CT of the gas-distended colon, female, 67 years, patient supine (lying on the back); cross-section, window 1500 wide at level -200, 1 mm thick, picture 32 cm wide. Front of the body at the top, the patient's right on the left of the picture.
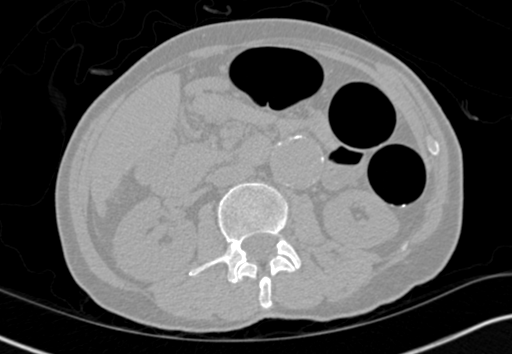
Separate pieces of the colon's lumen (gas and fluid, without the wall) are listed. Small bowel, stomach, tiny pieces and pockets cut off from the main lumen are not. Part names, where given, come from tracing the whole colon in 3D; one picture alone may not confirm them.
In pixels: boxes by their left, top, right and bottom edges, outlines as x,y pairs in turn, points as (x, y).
Height: about 6 cm above the top of the iliac crests. 3 separate pieces of colon lumen.
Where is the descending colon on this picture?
On the patient's left, (l=368, t=145, r=425, b=204), 3.5 cm wide, gas-filled, no fluid.
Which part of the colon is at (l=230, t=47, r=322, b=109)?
Transverse colon, 3.5 cm wide, gas only.
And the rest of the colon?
Transverse colon near the left colic (splenic) flexure, on the patient's left, (l=329, t=83, r=395, b=147), 3.9 cm wide, filled with gas.
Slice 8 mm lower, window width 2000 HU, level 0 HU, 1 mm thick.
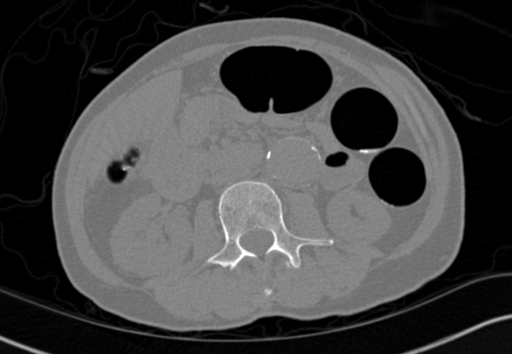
4 separate pieces of colon lumen.
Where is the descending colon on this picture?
On the patient's left, (l=369, t=148, r=425, b=205), 3.3 cm wide, gas only.
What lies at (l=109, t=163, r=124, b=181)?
Right colic (hepatic) flexure, 0.8 cm wide, gas only.
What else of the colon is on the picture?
Transverse colon, near the midline, (l=220, t=46, r=331, b=112), 3.6 cm wide, gas only.
Transverse colon, on the patient's left, (l=331, t=88, r=396, b=153), 3.8 cm wide, a little fluid, tagged bright, near 390 HU, up to 4 mm deep, fluid at (l=358, t=148, r=376, b=153).
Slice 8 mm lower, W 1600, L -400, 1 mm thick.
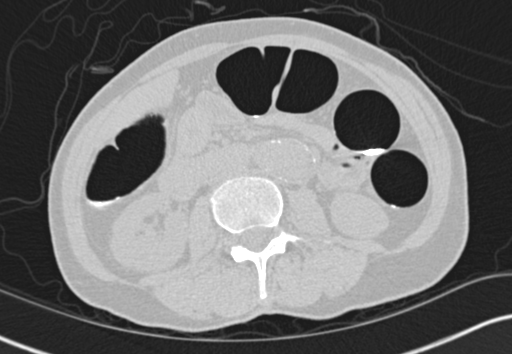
Colon lumen: 5 pieces.
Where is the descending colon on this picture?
On the patient's left, (l=371, t=150, r=426, b=206), 3.2 cm wide, no fluid.
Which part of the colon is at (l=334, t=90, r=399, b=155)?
Transverse colon, 3.8 cm wide, fluid fills about 5%, contrast-tagged, about 1760 HU, up to 5 mm deep, fluid at (l=358, t=148, r=383, b=155).
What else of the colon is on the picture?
Transverse colon running into the right colic (hepatic) flexure, on the patient's right, outline (153,116,161,119,163,129,163,154,157,167,129,192,116,195,113,202,103,206,90,204,87,184,99,153,107,146,117,151,116,137,123,130), 2.8 cm wide, 5% of it is fluid, tagged bright, near 340 HU, up to 6 mm deep, fluid at (l=89, t=198, r=115, b=206).
Transverse colon, near the midline, (l=216, t=47, r=289, b=114), 3.2 cm wide, filled with gas.
Transverse colon, on the patient's left, (l=276, t=50, r=337, b=112), 3.0 cm wide, filled with gas.